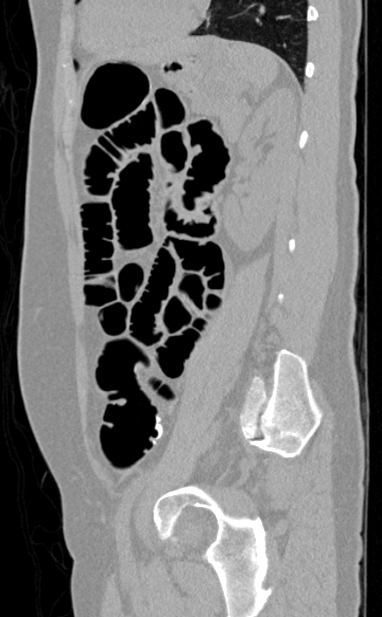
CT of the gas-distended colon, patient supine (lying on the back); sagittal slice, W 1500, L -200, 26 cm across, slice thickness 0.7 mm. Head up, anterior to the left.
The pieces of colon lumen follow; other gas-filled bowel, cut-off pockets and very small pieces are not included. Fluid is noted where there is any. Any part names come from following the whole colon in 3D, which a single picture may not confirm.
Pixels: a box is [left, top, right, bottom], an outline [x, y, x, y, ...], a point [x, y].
The plane lies 5 cm left of the midline. Colon lumen: 2 pieces.
Transverse colon near the left colic (splenic) flexure at [81, 63, 148, 128]: 3.6 cm wide. Sigmoid colon near the descending colon at outline [121, 340, 129, 341, 146, 358, 147, 362, 136, 361, 132, 371, 138, 389, 155, 407, 161, 426, 160, 437, 150, 435, 147, 438, 151, 446, 145, 447, 142, 456, 126, 466, 112, 463, 103, 450, 100, 436, 103, 425, 109, 429, 114, 425, 104, 419, 107, 405, 123, 406, 128, 400, 109, 398, 119, 391, 102, 389, 96, 377, 106, 344]: 2.8 cm wide, a little fluid, tagged bright, near 820 HU, up to 5 mm deep, fluid at [154, 417, 161, 437].